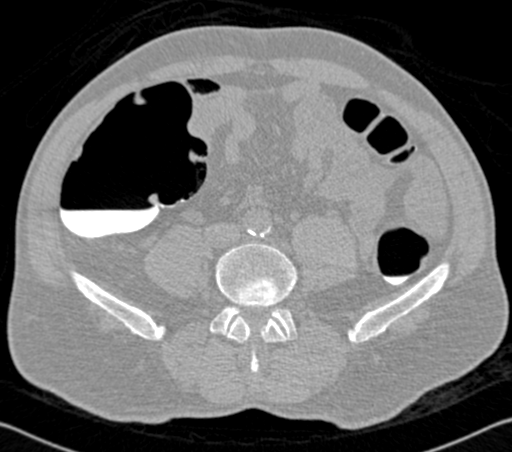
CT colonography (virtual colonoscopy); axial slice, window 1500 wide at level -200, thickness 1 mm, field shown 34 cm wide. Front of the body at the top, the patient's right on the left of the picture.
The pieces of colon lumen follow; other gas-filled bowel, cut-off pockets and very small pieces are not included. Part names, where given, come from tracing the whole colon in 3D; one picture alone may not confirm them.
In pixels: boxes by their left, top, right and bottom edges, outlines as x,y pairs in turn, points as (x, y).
The fluid lies against the back wall of the bowel, so the patient is supine.
The slice lies about 1 cm below the iliac crests. The open lumen of the colon shows in 4 places.
1. Cecum near the ascending colon, on the patient's right: outline (168,82,180,84,190,98,186,131,204,143,206,153,198,154,190,148,187,158,194,165,204,164,202,181,196,181,196,190,190,191,187,198,182,196,172,203,160,201,157,192,150,193,146,201,151,208,156,207,156,214,138,229,95,237,73,232,63,221,61,205,64,178,72,162,78,161,90,135,119,101,133,93,132,102,144,105,144,89); 5.9 cm wide; 15% of it is fluid, tagged bright, near 820 HU, up to 21 mm deep, fluid at (l=62, t=206, r=156, b=237).
2. Sigmoid colon, on the patient's left: (l=344, t=99, r=378, b=131); 1.8 cm wide; gas only.
3. Sigmoid colon, on the patient's left: (l=368, t=117, r=406, b=153); 1.9 cm wide; gas only.
4. Junction of the sigmoid and descending colon, on the patient's left: (l=378, t=228, r=427, b=274); 2.7 cm wide; gas, with bright residue at its wall.
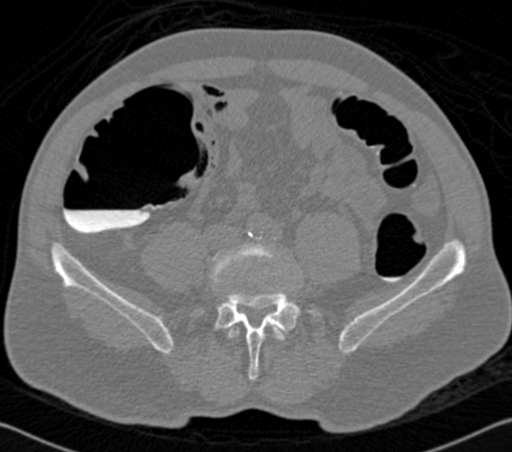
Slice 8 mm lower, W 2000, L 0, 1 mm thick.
4 separate pieces of colon lumen.
1. Cecum near the ascending colon, on the patient's right: outline (154,86,175,91,189,100,189,127,198,149,198,164,206,153,201,174,195,164,173,183,185,189,183,196,169,199,159,207,152,207,152,202,139,206,138,224,96,232,73,228,65,216,64,190,72,171,83,182,89,180,87,168,80,161,86,139,97,138,95,126,102,120,109,123,126,99); 5.9 cm wide; about 10% fluid, contrast-tagged, about 840 HU, up to 17 mm deep, fluid at (l=65, t=207, r=141, b=232).
2. Sigmoid colon, on the patient's left: outline (353,96,357,101,375,104,387,116,392,116,400,122,405,129,411,150,394,162,382,163,381,151,386,146,384,143,367,144,367,140,361,138,354,128,340,125,333,111,334,102,337,99,339,104); 2.2 cm wide; gas-filled, no fluid.
3. Junction of the sigmoid and descending colon, on the patient's left: (l=376, t=214, r=425, b=275); 2.6 cm wide; gas, with bright residue at its wall.
4. Sigmoid colon, on the patient's left: (l=384, t=160, r=416, b=187); 1.4 cm wide; no fluid.
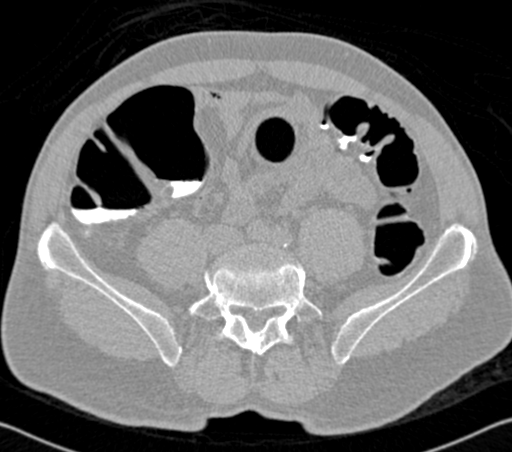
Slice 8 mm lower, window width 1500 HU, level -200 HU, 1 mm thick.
The open lumen of the colon shows in 6 places.
1. Cecum near the ascending colon, on the patient's right: outline (99,130,127,161,149,200,124,218,85,223,73,213,71,197,73,189,80,187,96,208,103,207,100,194,77,174,80,153,87,140,101,152,107,152,94,134); 2.8 cm wide; 20% of it is fluid, contrast-tagged, about 790 HU, up to 12 mm deep, fluid at (l=72, t=206, r=139, b=223).
2. Cecum, on the patient's right: outline (157,86,181,87,190,92,192,128,203,148,201,183,179,197,173,196,169,180,158,177,107,121,127,99); 4.6 cm wide; 5% of it is fluid, tagged bright, near 880 HU, up to 13 mm deep, fluid at (l=169, t=178, r=201, b=197).
3. Sigmoid colon, near the midline: (l=256, t=118, r=293, b=161); 2.4 cm wide; filled with gas.
4. Sigmoid colon, on the patient's left: outline (343,97,362,100,370,110,376,106,403,129,412,141,411,152,417,167,416,176,410,183,386,185,378,173,377,159,383,148,394,141,394,133,385,134,372,145,369,139,362,141,370,128,368,121,359,122,353,134,346,134,335,125,328,110); 2.5 cm wide; gas, with bright residue at its wall.
5. Junction of the sigmoid and descending colon, on the patient's left: (l=375, t=222, r=423, b=274); 2.5 cm wide; filled with gas.
6. Junction of the sigmoid and descending colon, on the patient's left: (l=378, t=204, r=404, b=217); 0.7 cm wide; gas-filled, no fluid.